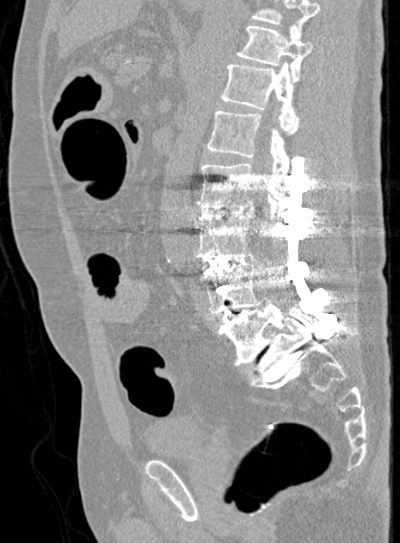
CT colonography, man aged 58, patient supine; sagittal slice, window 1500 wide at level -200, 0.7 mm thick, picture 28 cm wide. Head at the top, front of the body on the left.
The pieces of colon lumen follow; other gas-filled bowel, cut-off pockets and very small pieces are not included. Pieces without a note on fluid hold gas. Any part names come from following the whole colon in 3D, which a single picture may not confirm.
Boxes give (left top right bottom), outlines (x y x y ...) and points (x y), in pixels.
The plane lies 1 cm left of the midline. Colon lumen: 3 pieces.
1. Transverse colon: (61 119 125 199); 4.3 cm wide.
2. Sigmoid colon: (120 347 173 415); 2.6 cm wide.
3. Rectum: outline (279 424 302 425 317 434 329 449 328 465 312 479 277 490 253 511 242 511 234 499 226 502 227 491 246 455 265 439 267 443); 4.1 cm wide; gas-filled; some tagged residue lies along the wall.